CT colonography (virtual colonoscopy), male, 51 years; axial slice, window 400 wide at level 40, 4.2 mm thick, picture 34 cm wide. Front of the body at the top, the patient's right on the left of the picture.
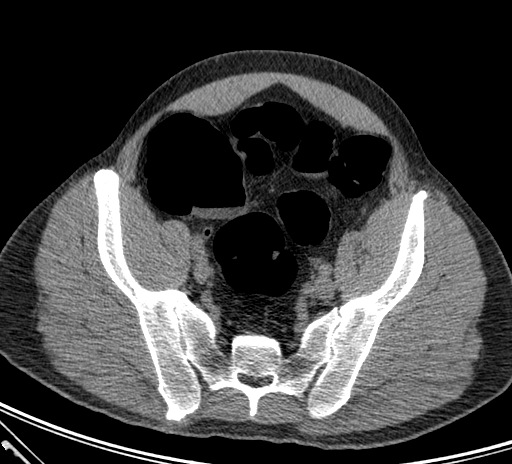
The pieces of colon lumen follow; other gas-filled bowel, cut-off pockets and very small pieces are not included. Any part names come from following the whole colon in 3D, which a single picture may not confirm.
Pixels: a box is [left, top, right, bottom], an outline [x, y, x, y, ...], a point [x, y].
Patient supine (lying on the back): fluid settles along the back wall.
The slice lies about 8 cm below the top of the iliac crests. The open lumen of the colon shows in 4 places.
1. Cecum, on the patient's right: [147, 115, 243, 218]; 5.4 cm wide; 5% of it is fluid, not tagged, about -10 HU, up to 10 mm deep, fluid at [209, 204, 238, 218].
2. Sigmoid colon near the rectum, near the midline: [216, 214, 293, 291]; 2.4 cm wide; gas only.
3. Sigmoid colon, on the patient's left: outline [285, 195, 296, 195, 303, 208, 311, 213, 320, 204, 322, 203, 325, 206, 328, 217, 324, 233, 318, 240, 315, 239, 316, 231, 313, 228, 307, 230, 307, 240, 305, 243, 298, 242, 293, 237, 282, 211]; 1.7 cm wide; no fluid.
4. Sigmoid colon, on the patient's left: outline [357, 137, 373, 138, 381, 147, 384, 143, 388, 151, 383, 167, 377, 173, 378, 181, 373, 186, 366, 188, 357, 177, 348, 178, 358, 189, 357, 193, 351, 194, 337, 183, 332, 169, 337, 161, 345, 173, 348, 171, 349, 163, 340, 153, 340, 148, 343, 143]; 2.4 cm wide; no fluid.